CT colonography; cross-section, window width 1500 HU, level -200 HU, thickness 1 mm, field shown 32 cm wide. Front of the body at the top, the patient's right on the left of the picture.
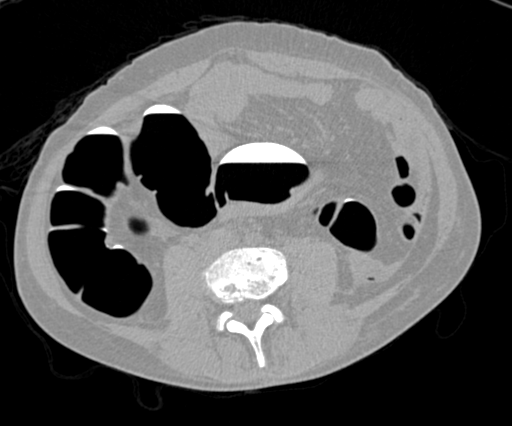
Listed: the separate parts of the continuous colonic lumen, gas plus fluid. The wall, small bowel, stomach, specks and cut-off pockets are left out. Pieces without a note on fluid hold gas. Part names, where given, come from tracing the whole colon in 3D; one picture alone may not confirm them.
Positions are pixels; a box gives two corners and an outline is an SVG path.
Patient prone (lying on the front): fluid settles along the front wall.
The slice lies at the top of the iliac crests. 6 separate pieces of colon lumen.
Colonic loop, on the patient's right, at outline M62 191L79 192L99 201L103 215L98 228L105 233L104 246L126 251L147 270L150 289L130 314L115 316L88 304L82 299L84 287L74 292L55 266L49 233L84 226L51 223L52 201Z: 3.8 cm wide, gas-filled; some tagged residue lies along the wall. Colonic loop, on the patient's right, at x1=63 y1=127 x2=125 y2=195: 3.2 cm wide, 5% of it is fluid, tagged bright, near 1070 HU, up to 6 mm deep, fluid at x1=86 y1=127 x2=116 y2=135. Colonic loop, on the patient's right, at x1=131 y1=105 x2=216 y2=226: 4.2 cm wide, about 5% fluid, contrast-tagged, about 1150 HU, up to 8 mm deep, fluid at x1=144 y1=105 x2=180 y2=116. Colonic loop, near the midline, at x1=215 y1=143 x2=307 y2=206: 3.7 cm wide, about 30% fluid, contrast-tagged, about 1140 HU, up to 14 mm deep, fluid at x1=221 y1=143 x2=304 y2=164. Colonic loop, on the patient's left, at x1=319 y1=203 x2=334 y2=225: 0.7 cm wide. Colonic loop, on the patient's left, at x1=330 y1=199 x2=375 y2=250: 2.5 cm wide.